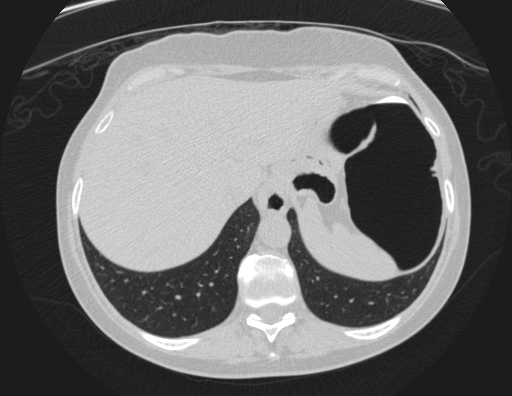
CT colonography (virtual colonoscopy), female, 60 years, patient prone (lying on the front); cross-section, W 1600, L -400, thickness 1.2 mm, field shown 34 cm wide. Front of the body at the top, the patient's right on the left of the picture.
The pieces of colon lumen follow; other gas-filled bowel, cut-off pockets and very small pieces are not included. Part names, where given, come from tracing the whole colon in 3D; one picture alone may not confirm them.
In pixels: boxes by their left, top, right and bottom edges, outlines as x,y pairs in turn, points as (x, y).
Level: about 17 cm above the iliac crests. One piece of colon lumen.
| Part | Side | Place | Width | Content |
| --- | --- | --- | --- | --- |
| stretch from the descending colon to the transverse colon | on the patient's left | (l=331, t=97, r=441, b=269) | 6.0 cm | under 5% fluid, tagged bright, near 570 HU, up to 5 mm deep, fluid at (l=372, t=97, r=398, b=104) |
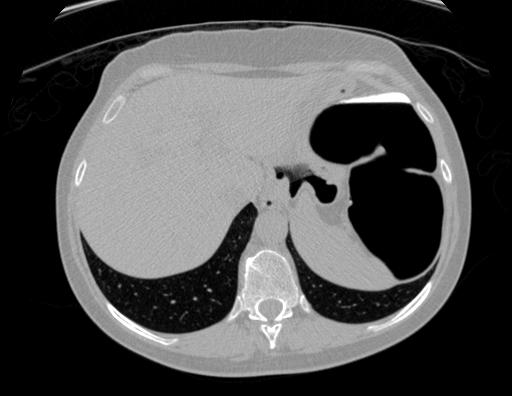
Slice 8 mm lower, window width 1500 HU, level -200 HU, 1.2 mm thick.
The open lumen of the colon shows in one place.
| Part | Side | Place | Width | Content |
| --- | --- | --- | --- | --- |
| stretch from the descending colon to the transverse colon | on the patient's left | outline (385,93,403,99,427,129,435,152,434,169,402,169,431,177,442,203,435,254,423,270,405,278,397,277,368,248,348,211,353,204,349,183,352,169,385,155,384,146,378,143,370,153,341,163,322,157,310,142,315,121,326,109,341,100) | 5.9 cm | under 5% fluid, tagged (730 HU), up to 8 mm deep, fluid at (l=337, t=93, r=405, b=104) |
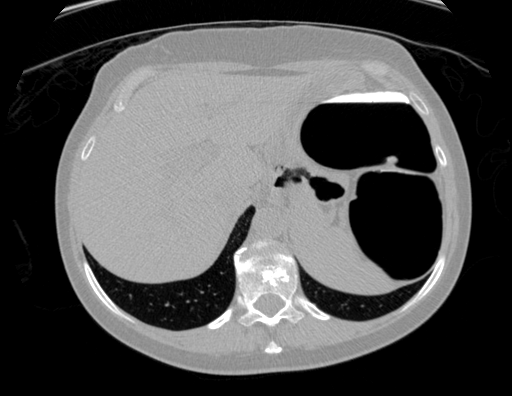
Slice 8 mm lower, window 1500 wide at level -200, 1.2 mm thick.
The open lumen of the colon shows in 2 places.
| Part | Side | Place | Width | Content |
| --- | --- | --- | --- | --- |
| splenic flexure running into the transverse colon | on the patient's left | (l=301, t=92, r=435, b=172) | 4.9 cm | about 10% fluid, contrast-tagged, about 730 HU, up to 9 mm deep, fluid at (l=322, t=92, r=409, b=104) |
| descending colon running into the splenic flexure | on the patient's left | (l=349, t=172, r=441, b=278) | 6.0 cm | gas-filled, no fluid |